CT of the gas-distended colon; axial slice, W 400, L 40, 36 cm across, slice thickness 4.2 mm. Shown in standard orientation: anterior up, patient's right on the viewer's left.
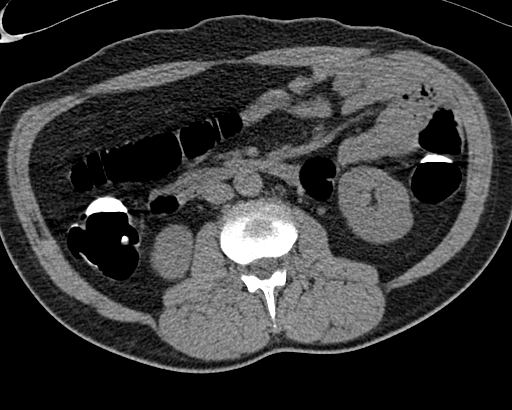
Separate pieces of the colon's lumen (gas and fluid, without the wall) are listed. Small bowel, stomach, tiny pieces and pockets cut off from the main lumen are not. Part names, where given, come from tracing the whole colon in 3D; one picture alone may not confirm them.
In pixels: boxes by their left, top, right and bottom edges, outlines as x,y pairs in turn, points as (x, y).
Position: prone, as the fluid layers on the anterior side.
Height: about 7 cm above the top of the iliac crests. The open lumen of the colon shows in 8 places.
Ascending colon near the cecum, on the patient's right, at outline (103,198,121,204,125,210,126,223,135,232,134,240,127,233,121,234,116,246,121,252,129,251,136,255,133,268,121,277,106,274,70,235,74,228,86,236,88,234,90,217,87,211,92,203): 2.6 cm wide, about 15% fluid, tagged (780 HU), up to 14 mm deep, fluid at (l=87, t=198, r=125, b=217). Transverse colon, on the patient's right, at (l=72, t=165, r=90, b=188): 1.1 cm wide, gas only. Transverse colon, on the patient's right, at (l=88, t=157, r=102, b=181): 0.7 cm wide, gas only. Transverse colon, on the patient's right, at outline (114,150,118,152,120,161,123,166,122,168,125,172,125,176,122,178,119,177,116,168,113,166,112,171,114,177,112,178,108,175,106,165,102,157,102,154,105,154,108,157,108,161,112,164,114,161,112,152): 0.6 cm wide, no fluid. Transverse colon, on the patient's right, at (l=123, t=135, r=179, b=178): 2.4 cm wide, gas-filled, no fluid. Transverse colon, on the patient's right, at (l=181, t=123, r=212, b=154): 1.6 cm wide, gas only. Transverse colon, near the midline, at (l=220, t=119, r=238, b=133): 0.9 cm wide, no fluid. Descending colon, on the patient's left, at (l=413, t=156, r=454, b=200): 2.6 cm wide, 10% of it is fluid, contrast-tagged, about 960 HU, up to 6 mm deep, fluid at (l=422, t=156, r=448, b=163).